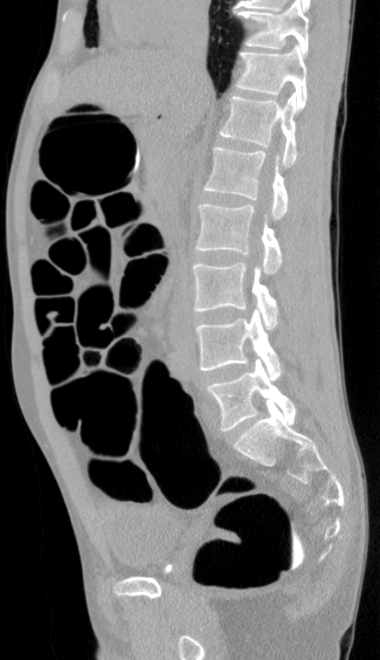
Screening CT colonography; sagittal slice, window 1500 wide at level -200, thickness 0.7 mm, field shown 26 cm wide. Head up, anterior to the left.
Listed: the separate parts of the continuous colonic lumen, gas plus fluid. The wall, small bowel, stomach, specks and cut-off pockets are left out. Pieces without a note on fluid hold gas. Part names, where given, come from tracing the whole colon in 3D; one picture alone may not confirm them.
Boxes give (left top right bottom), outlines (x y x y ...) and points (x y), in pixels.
Position: supine, as the fluid layers on the back side.
The plane lies 1 cm right of the midline. 7 separate pieces of colon lumen.
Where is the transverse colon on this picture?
(40 115 135 194), 5.3 cm wide, gas-filled; some tagged residue lies along the wall; (71 105 96 111), 0.4 cm wide.
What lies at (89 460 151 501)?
Sigmoid colon, 2.5 cm wide.
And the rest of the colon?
Cecum, (51 371 136 455), 4.0 cm wide.
Sigmoid colon, outline (156 360 190 397 206 452 218 468 216 485 195 507 185 508 169 500 142 459 143 383 149 366), 4.4 cm wide.
Rectum near the sigmoid colon, (194 495 303 588), 3.8 cm wide, fluid fills about 5%, tagged bright, near 560 HU, up to 11 mm deep, fluid at (288 524 303 567).
Upper rectum or lowest sigmoid colon, outline (238 477 239 479 249 481 253 484 252 487 244 490 224 490 223 492 219 493 220 488 223 486 225 482 229 479 236 480), 0.8 cm wide.